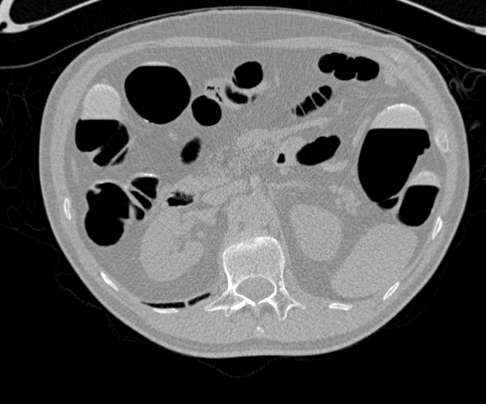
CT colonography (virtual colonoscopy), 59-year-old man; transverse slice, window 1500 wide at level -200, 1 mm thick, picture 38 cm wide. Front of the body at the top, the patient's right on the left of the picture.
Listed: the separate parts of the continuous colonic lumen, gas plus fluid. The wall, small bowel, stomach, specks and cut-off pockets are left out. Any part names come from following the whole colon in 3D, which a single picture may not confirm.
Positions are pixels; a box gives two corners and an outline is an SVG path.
Position: prone (lying on the front), as the fluid layers on the anterior side.
The slice lies about 11 cm above the iliac crests. Colon lumen: 7 pieces.
| Part | Side | Place | Width | Content |
| --- | --- | --- | --- | --- |
| colon | on the patient's right | x1=76 y1=84 x2=127 y2=165 | 3.1 cm | about 40% fluid, near 140 HU, up to 29 mm deep, fluid at x1=79 y1=84 x2=120 y2=120 |
| colon | on the patient's right | x1=85 y1=183 x2=129 y2=245 | 2.6 cm | gas-filled, no fluid |
| colon | on the patient's right | x1=125 y1=62 x2=189 y2=123 | 4.4 cm | about 5% fluid, near 150 HU, up to 4 mm deep, fluid at x1=143 y1=62 x2=167 y2=66 |
| colon | on the patient's right | x1=132 y1=178 x2=156 y2=197 | 1.2 cm | gas only |
| colon | on the patient's right | x1=132 y1=191 x2=150 y2=208 | 0.5 cm | no fluid |
| colon | on the patient's left | x1=358 y1=103 x2=429 y2=207 | 4.5 cm | 25% of it is fluid, about 150 HU, up to 23 mm deep, fluid at x1=370 y1=103 x2=427 y2=131 |
| colon | on the patient's left | x1=399 y1=171 x2=438 y2=225 | 2.3 cm | fluid fills about 25%, about 140 HU, up to 13 mm deep, fluid at x1=411 y1=171 x2=438 y2=187 |